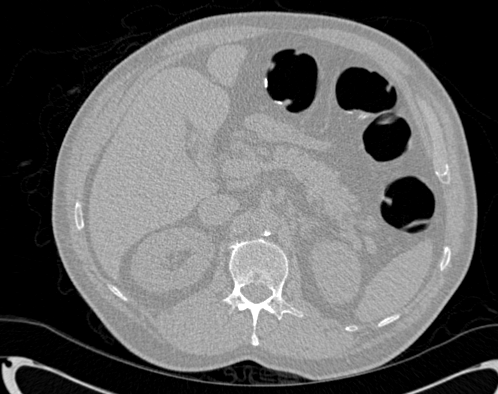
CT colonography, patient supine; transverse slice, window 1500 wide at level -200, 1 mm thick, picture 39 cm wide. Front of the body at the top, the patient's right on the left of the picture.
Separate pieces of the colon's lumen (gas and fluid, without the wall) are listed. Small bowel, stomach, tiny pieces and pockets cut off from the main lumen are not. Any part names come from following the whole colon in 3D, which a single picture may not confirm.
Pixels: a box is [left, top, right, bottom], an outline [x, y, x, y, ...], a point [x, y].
Height: about 10 cm above the iliac crests. Colon lumen: 4 pieces.
1. Transverse colon, on the patient's left: [267, 50, 316, 111]; 3.4 cm wide; gas, with bright residue at its wall.
2. Transverse colon, on the patient's left: [336, 68, 395, 112]; 3.2 cm wide; no fluid.
3. Transverse colon near the splenic flexure, on the patient's left: [363, 118, 410, 160]; 2.8 cm wide; gas-filled, no fluid.
4. Descending colon near the splenic flexure, on the patient's left: [381, 177, 434, 227]; 3.0 cm wide; filled with gas.